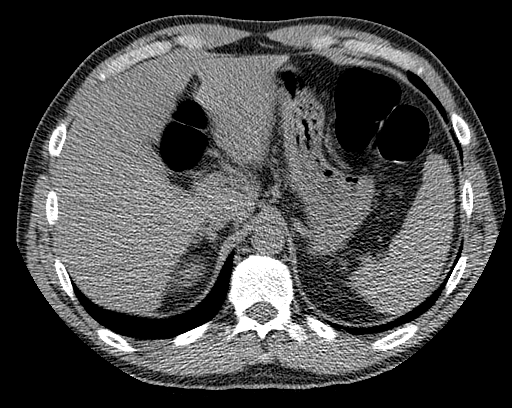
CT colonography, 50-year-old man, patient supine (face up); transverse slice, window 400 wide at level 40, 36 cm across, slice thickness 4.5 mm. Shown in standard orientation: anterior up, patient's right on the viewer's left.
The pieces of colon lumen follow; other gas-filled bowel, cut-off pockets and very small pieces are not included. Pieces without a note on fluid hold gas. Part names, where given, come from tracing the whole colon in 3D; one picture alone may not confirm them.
Boxes give (left top right bottom), outlines (x y x y ...) and points (x y), in pixels.
Height: about 17 cm above the iliac crests. The open lumen of the colon shows in 4 places.
Right colic (hepatic) flexure, on the patient's right, at (164 124 202 166): 2.4 cm wide. Right colic (hepatic) flexure, on the patient's right, at (178 107 200 124): 1.1 cm wide. Left colic (splenic) flexure running into the transverse colon, on the patient's left, at (335 70 398 148): 3.3 cm wide. Left colic (splenic) flexure, on the patient's left, at (380 107 427 159): 2.9 cm wide.